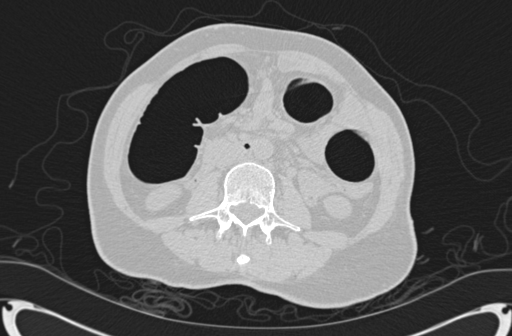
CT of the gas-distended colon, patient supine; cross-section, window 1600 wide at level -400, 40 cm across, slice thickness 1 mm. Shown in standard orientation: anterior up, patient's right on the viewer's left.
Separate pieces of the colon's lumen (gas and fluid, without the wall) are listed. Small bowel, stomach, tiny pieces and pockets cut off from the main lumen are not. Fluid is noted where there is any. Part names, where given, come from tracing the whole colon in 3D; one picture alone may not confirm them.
Positions are pixels; a box gives two corners and an outline is an SVG path.
Height: about 5 cm above the top of the iliac crests. 3 separate pieces of colon lumen.
1. Transverse colon running into the hepatic flexure, on the patient's right: outline M220 57L234 61L245 72L247 91L242 101L227 113L219 111L210 122L194 118L196 122L191 125L200 127L202 134L199 143L193 145L195 157L184 175L162 182L137 177L128 156L134 134L152 99L177 73L195 63Z; 4.9 cm wide.
2. Transverse colon, on the patient's left: x1=284 y1=79 x2=332 y2=122; 2.9 cm wide.
3. Descending colon, on the patient's left: x1=325 y1=130 x2=373 y2=181; 3.4 cm wide.
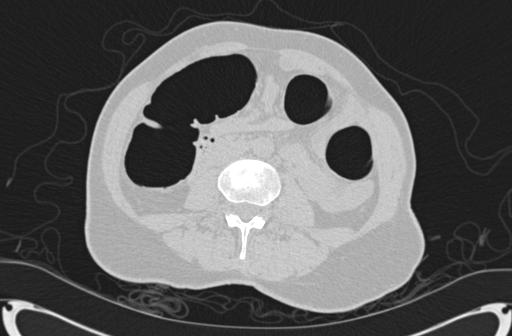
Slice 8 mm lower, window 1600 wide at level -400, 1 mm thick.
The open lumen of the colon shows in 3 places.
1. Stretch from the transverse colon to the ascending colon, on the patient's right: outline M234 54L248 59L256 76L244 105L223 117L216 113L209 122L192 119L189 125L198 133L191 142V168L183 178L166 186L134 182L127 173L125 157L135 128L142 123L162 128L144 114L156 89L195 62Z; 4.5 cm wide.
2. Transverse colon, on the patient's left: x1=285 y1=75 x2=329 y2=123; 3.2 cm wide.
3. Descending colon, on the patient's left: x1=326 y1=126 x2=371 y2=179; 3.4 cm wide.
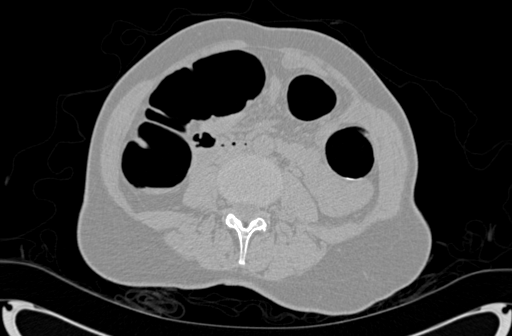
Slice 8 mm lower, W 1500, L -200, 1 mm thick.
The open lumen of the colon shows in 4 places.
1. Hepatic flexure running into the ascending colon, on the patient's right: x1=122 y1=122 x2=190 y2=195; 3.7 cm wide; fluid fills about 10%, not tagged, about 20 HU, up to 8 mm deep, fluid at x1=138 y1=186 x2=171 y2=195.
2. Transverse colon running into the hepatic flexure, on the patient's right: outline M237 50L254 56L264 72L260 91L248 98L240 110L211 114L205 119L191 118L183 125L184 130L146 116L149 109L169 117L149 101L167 76L182 68L192 71L193 64L200 59Z; 4.7 cm wide.
3. Transverse colon, on the patient's left: x1=288 y1=75 x2=335 y2=120; 3.3 cm wide.
4. Descending colon, on the patient's left: x1=326 y1=127 x2=373 y2=177; 3.5 cm wide.